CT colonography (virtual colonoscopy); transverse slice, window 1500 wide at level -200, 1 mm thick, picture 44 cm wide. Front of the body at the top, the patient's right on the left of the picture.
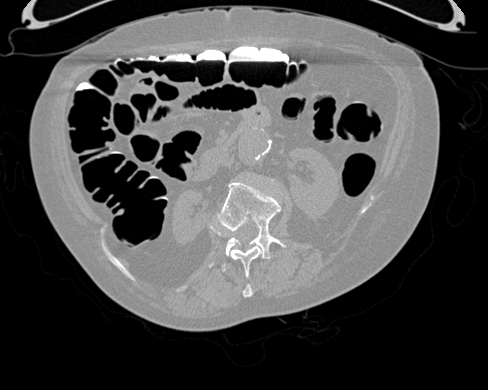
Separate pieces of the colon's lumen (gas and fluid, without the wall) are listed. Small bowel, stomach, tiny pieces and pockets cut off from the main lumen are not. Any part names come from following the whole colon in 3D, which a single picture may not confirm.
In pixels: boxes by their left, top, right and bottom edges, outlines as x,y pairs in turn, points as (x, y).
The fluid lies against the front wall of the bowel, so the patient is prone (face down).
Height: about 7 cm above the iliac crests. 8 separate pieces of colon lumen.
1. Transverse colon near the hepatic flexure, on the patient's right: (l=68, t=82, r=114, b=152); 2.9 cm wide; 5% of it is fluid, tagged (1510 HU), up to 9 mm deep, fluid at (l=77, t=82, r=91, b=91).
2. Hepatic flexure, on the patient's right: (l=79, t=152, r=99, b=162); 0.5 cm wide; no fluid.
3. Hepatic flexure, on the patient's right: outline (112,154,124,157,113,169,115,174,128,161,136,165,126,182,138,171,145,171,149,174,138,189,150,179,159,180,165,189,164,194,151,199,166,201,160,231,152,239,148,237,133,243,119,238,113,220,125,209,120,207,114,213,113,209,121,202,107,205,113,193,104,201,95,200,93,195,101,188,97,186,89,191,84,184,82,167); 3.5 cm wide; gas-filled; some tagged residue lies along the wall.
4. Transverse colon, on the patient's right: (l=90, t=70, r=116, b=94); 1.6 cm wide; gas-filled, no fluid.
5. Transverse colon, on the patient's right: outline (206,50,218,50,226,56,221,80,208,85,202,85,196,75,194,80,177,81,170,79,164,72,159,75,153,69,142,71,133,66,132,72,123,72,120,75,110,67,120,71,118,62,129,65,139,57,154,56,162,59,169,55,188,54,194,59); 2.8 cm wide; fluid fills about 30%, tagged (990 HU), up to 13 mm deep, fluid at (l=142, t=50, r=226, b=64).
6. Transverse colon, near the midline: (l=229, t=46, r=296, b=86); 3.4 cm wide; about 45% fluid, tagged (1190 HU), up to 18 mm deep, fluid at (l=229, t=46, r=296, b=65).
7. Splenic flexure running into the transverse colon, on the patient's left: (l=337, t=104, r=380, b=140); 2.4 cm wide; no fluid.
8. Descending colon near the splenic flexure, on the patient's left: (l=342, t=154, r=374, b=195); 2.6 cm wide; gas only.